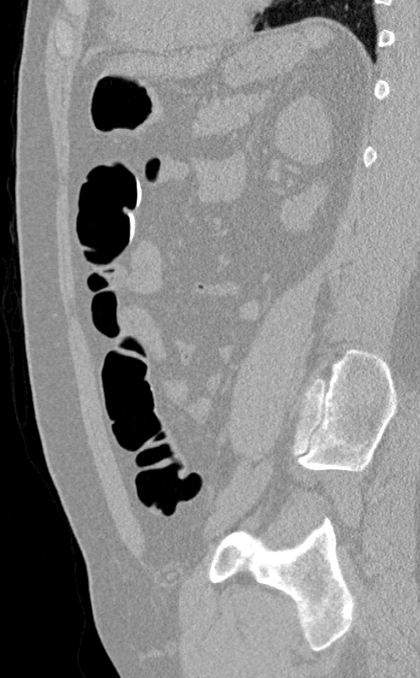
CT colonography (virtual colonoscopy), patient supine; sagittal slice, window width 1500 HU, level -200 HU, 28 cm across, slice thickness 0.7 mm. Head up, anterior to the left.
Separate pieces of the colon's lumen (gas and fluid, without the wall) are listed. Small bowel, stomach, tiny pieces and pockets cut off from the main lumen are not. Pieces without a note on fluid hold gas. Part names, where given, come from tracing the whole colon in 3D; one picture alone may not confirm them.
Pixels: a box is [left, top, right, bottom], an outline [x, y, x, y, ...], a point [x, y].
The plane lies 5 cm left of the midline. The open lumen of the colon shows in 5 places.
1. Transverse colon: [77, 164, 136, 263]; 3.2 cm wide; a little fluid, tagged (930 HU), up to 6 mm deep, fluid at [126, 212, 134, 240].
2. Sigmoid colon: [102, 352, 160, 451]; 3.1 cm wide.
3. Sigmoid colon: [121, 338, 144, 355]; 0.6 cm wide.
4. Sigmoid colon: outline [162, 444, 167, 444, 169, 451, 171, 453, 170, 455, 157, 460, 151, 464, 138, 465, 136, 458, 141, 452, 147, 449, 159, 447]; 1.0 cm wide.
5. Sigmoid colon: outline [172, 464, 179, 466, 176, 476, 181, 481, 189, 474, 195, 473, 200, 479, 200, 486, 191, 498, 178, 500, 174, 510, 166, 514, 157, 506, 156, 501, 148, 506, 139, 498, 136, 478, 140, 472, 160, 470]; 2.2 cm wide.